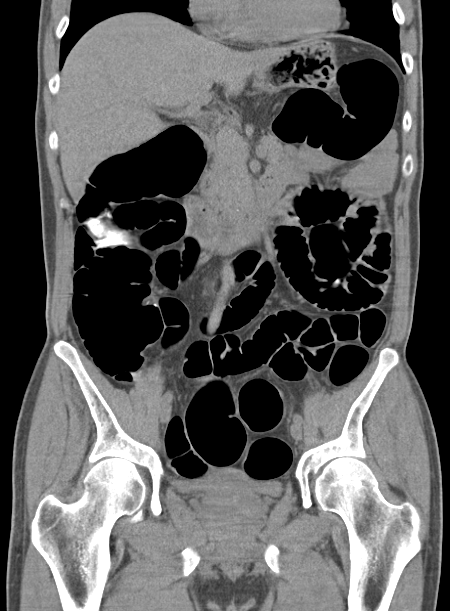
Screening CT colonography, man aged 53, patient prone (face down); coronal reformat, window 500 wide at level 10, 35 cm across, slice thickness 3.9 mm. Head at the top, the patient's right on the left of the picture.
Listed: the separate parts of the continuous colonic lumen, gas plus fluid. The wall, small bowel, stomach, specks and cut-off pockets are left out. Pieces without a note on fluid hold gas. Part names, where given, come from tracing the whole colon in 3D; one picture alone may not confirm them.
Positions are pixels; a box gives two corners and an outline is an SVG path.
Colon lumen: 9 pieces.
1. Cecum near the ascending colon, on the patient's right: x1=74 y1=248 x2=162 y2=375; 5.0 cm wide.
2. Ascending colon near the hepatic flexure, on the patient's right: outline M90 217L101 218L103 223L109 229L122 231L125 235L128 236L129 243L106 247L97 246L104 236L90 232L85 223V219Z; 1.4 cm wide; 90% of it is fluid, contrast-tagged, about 720 HU, fluid at x1=85 y1=218 x2=128 y2=246.
3. Transverse colon running into the hepatic flexure, on the patient's right: outline M176 126L186 127L202 143L204 162L188 190L178 196L159 191L141 194L137 199L107 198L100 203L95 200L88 187L100 191L91 181L100 165Z; 4.7 cm wide.
4. Sigmoid colon near the rectum, near the midline: x1=186 y1=385 x2=245 y2=464; 3.6 cm wide.
5. Sigmoid colon, on the patient's left: x1=240 y1=380 x2=281 y2=430; 3.2 cm wide.
6. Sigmoid colon, on the patient's left: x1=245 y1=439 x2=291 y2=478; 3.0 cm wide.
7. Left colic (splenic) flexure running into the transverse colon, on the patient's left: outline M370 60L379 62L392 74L397 92L390 126L364 153L355 158H340L329 154L322 140L318 145L309 143L308 131L302 140L292 141L274 131L273 124L290 98L310 89L337 104L342 120L347 117L358 121L342 94L346 81H339L338 77L345 66Z; 4.0 cm wide.
8. Transverse colon, on the patient's left: x1=311 y1=226 x2=342 y2=278; 2.1 cm wide.
9. Sigmoid-descending junction, on the patient's left: x1=331 y1=346 x2=367 y2=383; 2.2 cm wide.